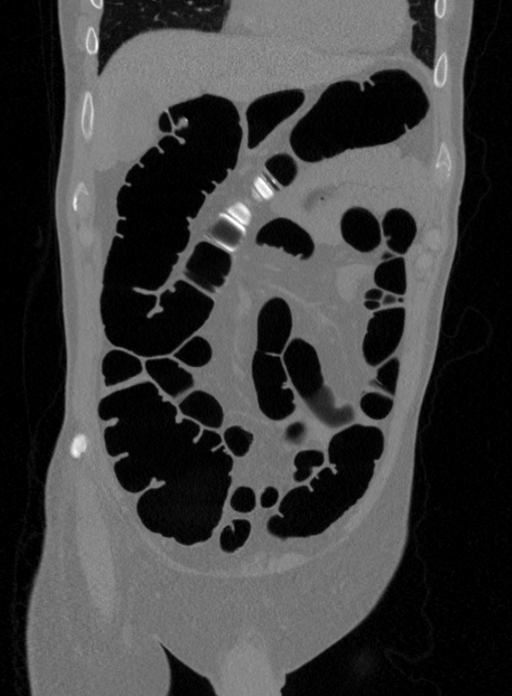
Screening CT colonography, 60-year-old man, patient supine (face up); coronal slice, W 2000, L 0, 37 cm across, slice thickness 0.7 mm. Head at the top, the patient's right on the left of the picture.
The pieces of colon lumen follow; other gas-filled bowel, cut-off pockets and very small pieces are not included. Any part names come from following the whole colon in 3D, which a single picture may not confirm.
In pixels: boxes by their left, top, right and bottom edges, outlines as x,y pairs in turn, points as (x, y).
The open lumen of the colon shows in 8 places.
Loop of colon, on the patient's right, at outline (145,383,152,384,160,400,175,408,176,424,187,420,198,426,191,439,194,444,205,430,213,432,220,441,209,450,214,452,223,446,221,450,231,459,229,485,219,518,208,537,190,544,152,531,139,515,140,498,150,489,164,486,166,481,152,476,143,488,128,490,118,479,115,465,129,453,125,450,111,454,107,449,105,431,116,425,119,418,100,416,102,399): 4.5 cm wide, no fluid. Loop of colon, on the patient's right, at outline (204,95,224,98,237,113,236,160,220,181,210,181,209,193,200,190,201,205,185,217,187,242,175,253,165,280,155,289,132,286,155,297,145,316,164,310,161,295,176,291,196,246,209,242,219,214,247,201,250,217,236,249,225,252,228,269,208,298,212,306,202,324,168,353,140,355,112,343,101,312,109,253,114,238,124,237,117,231,119,220,127,218,119,214,117,198,123,186,132,185,126,180,129,171,145,166,141,159,150,149,164,153,162,139,186,142,176,131,186,129,189,120,181,115,175,122,169,109): 4.7 cm wide, about 5% fluid, contrast-tagged, about 420 HU, fluid at (l=207, t=201, r=250, b=252). Loop of colon, on the patient's right, at (l=103, t=350, r=141, b=384): 2.1 cm wide, gas-filled, no fluid. Loop of colon, on the patient's right, at (l=159, t=113, r=170, b=130): 0.7 cm wide, gas-filled, no fluid. Loop of colon, near the midline, at outline (277,156,288,157,292,161,294,164,294,174,287,184,284,185,281,183,274,189,275,194,273,196,261,199,256,198,251,188,252,182,256,177,263,175,268,170,266,166,267,162): 2.0 cm wide, 50% of it is fluid, tagged bright, near 680 HU, fluid at (l=251, t=170, r=280, b=198). Loop of colon, on the patient's left, at outline (354,425,375,427,382,436,381,452,372,460,372,473,361,496,318,533,273,533,269,521,276,516,284,517,281,502,291,490,306,487,312,492,311,481,318,480,322,470,328,468,334,476,338,472,337,465,330,461,330,442): 3.1 cm wide, filled with gas. Loop of colon, on the patient's left, at (l=289, t=424, r=301, b=437): 0.6 cm wide, gas-filled, no fluid. Loop of colon, on the patient's left, at outline (388,70,400,70,421,88,427,106,417,123,409,128,404,122,404,132,387,142,348,147,317,160,297,155,291,143,292,132,329,87,351,82,363,92,364,83,374,86,371,77): 4.3 cm wide, gas only.